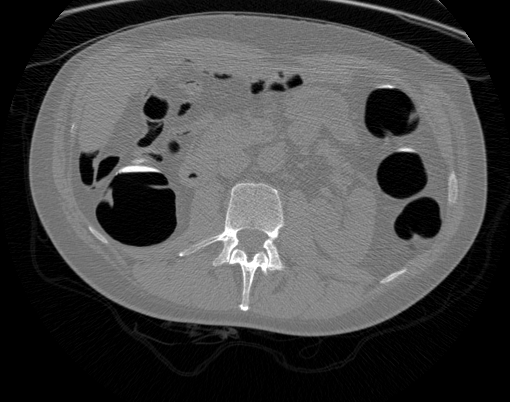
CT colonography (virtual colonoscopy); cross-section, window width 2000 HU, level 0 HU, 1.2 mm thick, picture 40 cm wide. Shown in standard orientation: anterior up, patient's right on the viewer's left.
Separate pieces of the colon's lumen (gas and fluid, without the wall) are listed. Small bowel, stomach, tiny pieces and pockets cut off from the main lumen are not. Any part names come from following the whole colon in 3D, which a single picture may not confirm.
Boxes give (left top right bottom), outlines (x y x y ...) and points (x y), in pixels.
The fluid lies against the anterior wall of the bowel, so the patient is prone (lying on the front).
Height: about 7 cm above the top of the iliac crests. Colon lumen: 4 pieces.
1. Ascending colon, on the patient's right: (96 165 175 245); 4.6 cm wide; about 5% fluid, tagged bright, near 990 HU, up to 7 mm deep, fluid at (119 165 158 173).
2. Transverse colon, on the patient's left: (365 84 416 136); 3.2 cm wide; 5% of it is fluid, tagged bright, near 400 HU, up to 5 mm deep, fluid at (375 84 395 89).
3. Transverse colon, on the patient's left: (377 153 426 197); 3.5 cm wide; gas, with bright residue at its wall.
4. Descending colon, on the patient's left: (395 198 440 238); 2.6 cm wide; gas only.